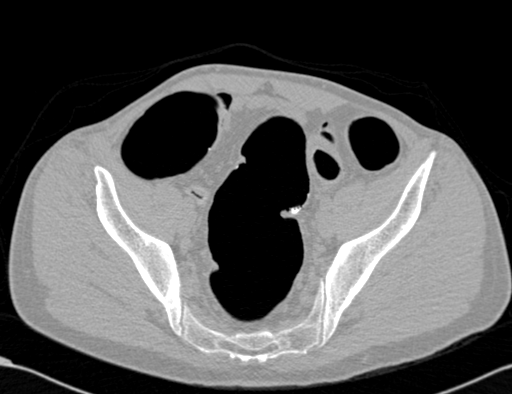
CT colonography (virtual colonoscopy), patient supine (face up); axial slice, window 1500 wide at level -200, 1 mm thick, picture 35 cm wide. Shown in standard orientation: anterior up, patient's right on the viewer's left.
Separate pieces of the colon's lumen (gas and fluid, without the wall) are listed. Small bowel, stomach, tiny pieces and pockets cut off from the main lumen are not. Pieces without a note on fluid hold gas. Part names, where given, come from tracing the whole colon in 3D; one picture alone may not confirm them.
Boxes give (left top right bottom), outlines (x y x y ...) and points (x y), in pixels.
Height: about 10 cm below the top of the iliac crests. The open lumen of the colon shows in 4 places.
Cecum near the ascending colon, on the patient's right, at (122 92 217 178): 4.9 cm wide. Sigmoid colon near the rectum, across the midline, at (208 117 308 320): 5.8 cm wide. Sigmoid colon, on the patient's left, at (314 150 338 178): 1.3 cm wide. Sigmoid colon, on the patient's left, at (349 117 398 169): 3.0 cm wide.
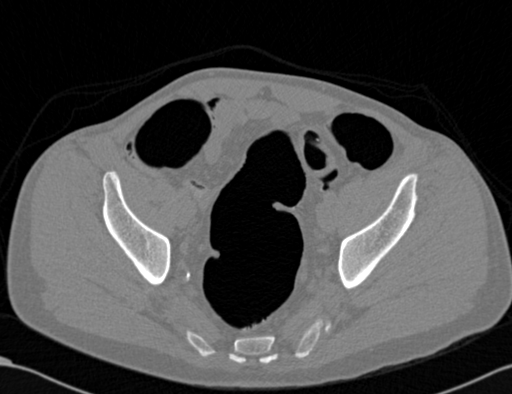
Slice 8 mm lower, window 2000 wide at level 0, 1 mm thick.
The open lumen of the colon shows in 4 places.
Cecum near the ascending colon, on the patient's right, at (136 100 210 167): 3.9 cm wide. Sigmoid colon near the rectum, near the midline, at (203 131 304 327): 5.6 cm wide. Sigmoid colon, on the patient's left, at outline (308 131 314 133 316 136 313 139 310 138 307 141 324 154 323 167 313 168 306 159 305 143 308 136 305 136): 1.2 cm wide. Sigmoid colon, on the patient's left, at (332 113 392 169): 3.0 cm wide.
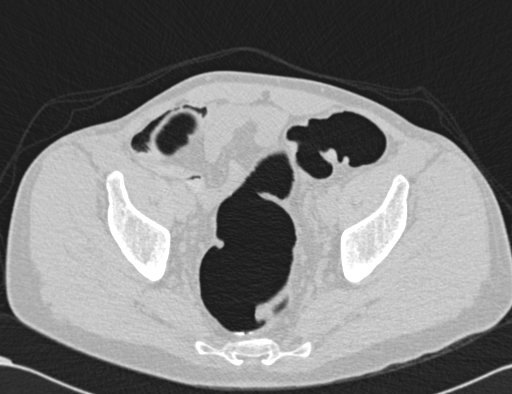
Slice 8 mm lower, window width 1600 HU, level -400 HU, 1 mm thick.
Colon lumen: 3 pieces.
Cecum near the ascending colon, on the patient's right, at outline (181 114 188 115 193 120 193 126 191 131 187 132 185 135 186 142 178 145 170 153 166 153 162 151 158 145 158 135 173 118): 1.6 cm wide. Sigmoid colon near the rectum, near the midline, at outline (276 155 284 155 292 172 288 193 282 198 269 191 256 193 280 207 291 220 295 239 289 270 281 287 254 306 254 320 263 323 238 335 205 305 200 268 212 247 221 249 225 244 217 235 221 204 261 162): 4.8 cm wide, a little fluid, tagged bright, near 250 HU, up to 4 mm deep, fluid at (235 330 245 335). Sigmoid colon, on the patient's left, at outline (343 112 357 114 374 124 384 136 384 149 374 161 355 166 350 165 347 155 339 161 333 147 319 149 319 155 331 166 331 172 325 177 313 176 297 160 300 142 289 139 287 133 292 127 307 127 311 119 327 119): 2.9 cm wide.